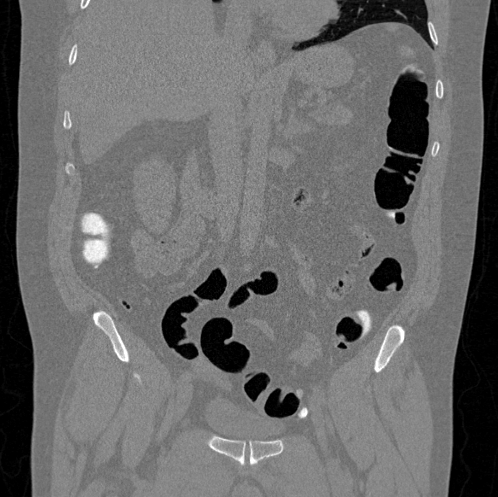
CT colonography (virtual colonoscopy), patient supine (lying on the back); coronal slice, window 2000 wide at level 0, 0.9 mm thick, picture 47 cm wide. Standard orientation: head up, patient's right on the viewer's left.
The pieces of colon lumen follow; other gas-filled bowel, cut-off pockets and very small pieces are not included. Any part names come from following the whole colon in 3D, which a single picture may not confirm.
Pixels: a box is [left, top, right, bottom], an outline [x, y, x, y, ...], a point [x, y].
Colon lumen: 10 pieces.
Colonic loop, on the patient's right, at [81, 213, 106, 235]: 1.9 cm wide, filled with fluid, contrast-tagged, about 810 HU. Colonic loop, on the patient's right, at [83, 239, 107, 261]: 2.0 cm wide, fluid-filled, almost no gas, contrast-tagged, about 860 HU. Colonic loop, near the midline, at outline [216, 318, 226, 319, 231, 325, 231, 334, 223, 340, 223, 343, 228, 345, 231, 342, 237, 342, 248, 351, 248, 357, 240, 370, 224, 370, 214, 364, 203, 352, 201, 346, 203, 327, 211, 319]: 2.6 cm wide, filled with gas. Colonic loop, near the midline, at outline [260, 373, 264, 373, 267, 376, 266, 378, 268, 379, 268, 381, 266, 381, 265, 387, 259, 392, 256, 398, 253, 400, 247, 394, 244, 387, 246, 383]: 1.5 cm wide, gas only. Colonic loop, on the patient's left, at [265, 389, 298, 417]: 1.5 cm wide, gas, with bright residue at its wall. Colonic loop, on the patient's left, at outline [344, 318, 352, 319, 352, 321, 356, 325, 359, 325, 361, 328, 359, 335, 353, 340, 348, 341, 345, 335, 341, 332, 337, 333, 336, 331, 338, 324]: 1.5 cm wide, gas-filled; some tagged residue lies along the wall. Colonic loop, on the patient's left, at [370, 258, 402, 290]: 2.0 cm wide, gas only. Colonic loop, on the patient's left, at outline [391, 153, 421, 159, 421, 162, 415, 163, 419, 167, 418, 171, 411, 169, 407, 171, 414, 176, 414, 180, 405, 174, 402, 176, 406, 184, 413, 186, 405, 204, 402, 207, 385, 208, 381, 207, 377, 201, 375, 179, 380, 169, 389, 173, 398, 171, 384, 165, 386, 158, 392, 155]: 3.0 cm wide, no fluid. Colonic loop, on the patient's left, at [387, 70, 428, 155]: 3.7 cm wide, gas-filled; some tagged residue lies along the wall. Colonic loop, on the patient's left, at [396, 213, 403, 223]: 0.7 cm wide, gas, with bright residue at its wall.